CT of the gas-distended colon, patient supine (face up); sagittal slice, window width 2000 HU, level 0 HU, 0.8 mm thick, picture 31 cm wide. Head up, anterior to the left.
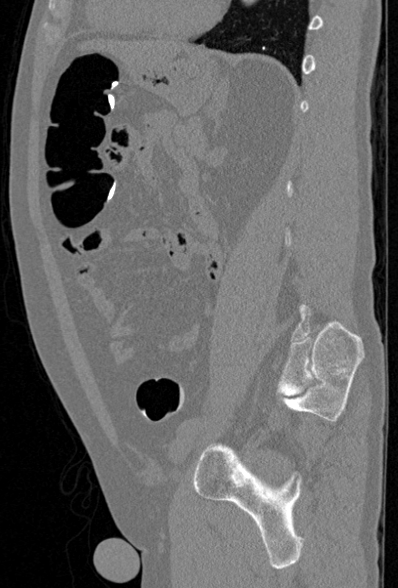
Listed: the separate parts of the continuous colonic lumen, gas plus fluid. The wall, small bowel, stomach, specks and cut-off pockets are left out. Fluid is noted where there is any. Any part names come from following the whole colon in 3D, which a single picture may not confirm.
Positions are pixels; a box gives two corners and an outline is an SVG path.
The plane lies 4 cm left of the midline. 2 separate pieces of colon lumen.
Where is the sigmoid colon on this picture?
x1=137 y1=379 x2=183 y2=420, 2.6 cm wide, fluid fills about 5%, tagged bright, near 420 HU, up to 5 mm deep, fluid at x1=178 y1=387 x2=183 y2=406.
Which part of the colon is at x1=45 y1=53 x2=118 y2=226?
Transverse colon near the splenic flexure, 3.6 cm wide, a little fluid, contrast-tagged, about 1960 HU, up to 7 mm deep, fluid at x1=110 y1=82 x2=118 y2=88, x1=107 y1=94 x2=114 y2=107 and x1=107 y1=182 x2=115 y2=198.